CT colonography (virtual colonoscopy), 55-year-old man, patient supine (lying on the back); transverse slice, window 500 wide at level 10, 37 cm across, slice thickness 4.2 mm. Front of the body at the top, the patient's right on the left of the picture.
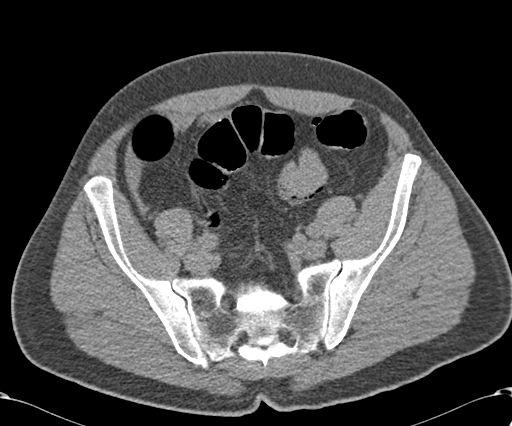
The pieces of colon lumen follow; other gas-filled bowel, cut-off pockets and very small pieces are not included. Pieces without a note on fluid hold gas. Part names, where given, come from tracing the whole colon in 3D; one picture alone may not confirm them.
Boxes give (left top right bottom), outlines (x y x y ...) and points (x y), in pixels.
Height: about 7 cm below the top of the iliac crests. The open lumen of the colon shows in 6 places.
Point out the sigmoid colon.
On the patient's right, (192 162 222 187), 1.4 cm wide; near the midline, outline (225 119 244 152 242 164 237 165 233 169 229 166 224 166 213 158 204 156 199 151 199 144 204 135 217 123 223 122), 2.4 cm wide; near the midline, (233 106 260 148), 1.8 cm wide; near the midline, (262 114 292 153), 1.7 cm wide; on the patient's left, (317 111 364 147), 2.0 cm wide.
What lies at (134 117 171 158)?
Cecum, 2.5 cm wide.